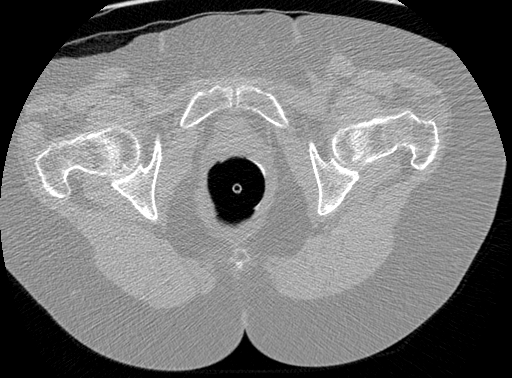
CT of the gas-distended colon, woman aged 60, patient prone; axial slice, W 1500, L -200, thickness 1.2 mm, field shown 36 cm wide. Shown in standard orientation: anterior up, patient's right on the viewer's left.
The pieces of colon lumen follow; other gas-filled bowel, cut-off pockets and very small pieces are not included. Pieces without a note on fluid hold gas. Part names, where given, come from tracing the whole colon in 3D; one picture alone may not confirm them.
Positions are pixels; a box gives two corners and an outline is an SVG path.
The slice lies about 15 cm below the top of the iliac crests. One piece of colon lumen.
1. Rectum, near the midline: x1=208 y1=158 x2=264 y2=222; 3.7 cm wide; gas-filled; some tagged residue lies along the wall.